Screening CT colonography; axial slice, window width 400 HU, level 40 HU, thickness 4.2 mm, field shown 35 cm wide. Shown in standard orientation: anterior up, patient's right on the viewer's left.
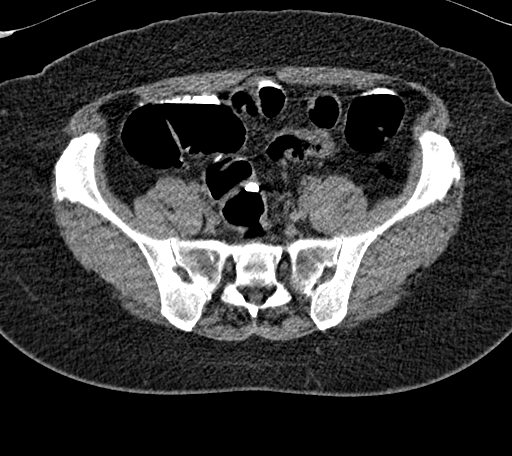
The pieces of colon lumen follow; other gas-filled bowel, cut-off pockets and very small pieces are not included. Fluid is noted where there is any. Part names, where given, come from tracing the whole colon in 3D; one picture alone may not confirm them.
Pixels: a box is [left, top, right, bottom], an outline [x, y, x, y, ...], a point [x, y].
Position: prone (face down), as the fluid layers on the anterior side.
Height: about 5 cm below the top of the iliac crests. 5 separate pieces of colon lumen.
| Part | Side | Place | Width | Content |
| --- | --- | --- | --- | --- |
| cecum near the ascending colon | on the patient's right | outline [144, 107, 153, 109, 158, 114, 178, 152, 174, 162, 179, 165, 173, 162, 164, 165, 152, 164, 130, 152, 124, 140, 124, 130, 132, 115] | 2.9 cm | gas |
| cecum | on the patient's right | [159, 96, 244, 152] | 3.3 cm | 15% of it is fluid, contrast-tagged, about 650 HU, up to 8 mm deep, fluid at [160, 96, 220, 107] |
| sigmoid colon | near the midline | outline [242, 162, 246, 163, 249, 166, 250, 172, 247, 175, 234, 181, 219, 196, 215, 197, 207, 180, 211, 174, 210, 171, 212, 173, 211, 174, 214, 176, 222, 174, 231, 169, 237, 163] | 1.2 cm | gas |
| sigmoid colon | near the midline | [224, 192, 262, 222] | 1.9 cm | gas-filled; some tagged residue lies along the wall |
| sigmoid colon near the descending colon | on the patient's left | [347, 89, 401, 149] | 2.3 cm | about 5% fluid, tagged (560 HU), up to 5 mm deep, fluid at [372, 89, 393, 95] |
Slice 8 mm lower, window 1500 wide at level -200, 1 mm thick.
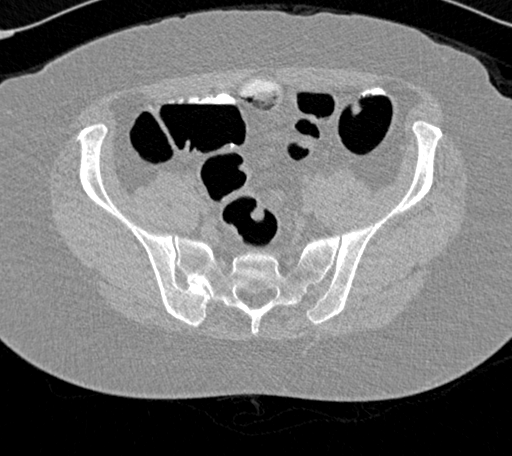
The open lumen of the colon shows in 5 places.
| Part | Side | Place | Width | Content |
| --- | --- | --- | --- | --- |
| cecum near the ascending colon | on the patient's right | outline [143, 112, 147, 112, 152, 116, 170, 146, 171, 155, 163, 161, 152, 162, 147, 160, 133, 146, 130, 133, 136, 120] | 2.2 cm | gas |
| cecum | on the patient's right | [160, 94, 244, 151] | 3.5 cm | 15% of it is fluid, tagged bright, near 660 HU, up to 8 mm deep, fluid at [169, 94, 235, 105] |
| sigmoid colon | near the midline | [201, 154, 245, 199] | 2.5 cm | gas |
| sigmoid colon | near the midline | outline [242, 198, 255, 201, 255, 206, 249, 212, 249, 216, 256, 223, 264, 220, 265, 210, 274, 217, 276, 229, 267, 242, 256, 244, 245, 240, 239, 233, 238, 228, 232, 222, 227, 222, 224, 219, 223, 212, 226, 207] | 1.6 cm | gas |
| sigmoid colon | on the patient's left | [339, 88, 391, 153] | 2.5 cm | fluid fills about 5%, tagged (630 HU), up to 7 mm deep, fluid at [362, 88, 384, 97] |
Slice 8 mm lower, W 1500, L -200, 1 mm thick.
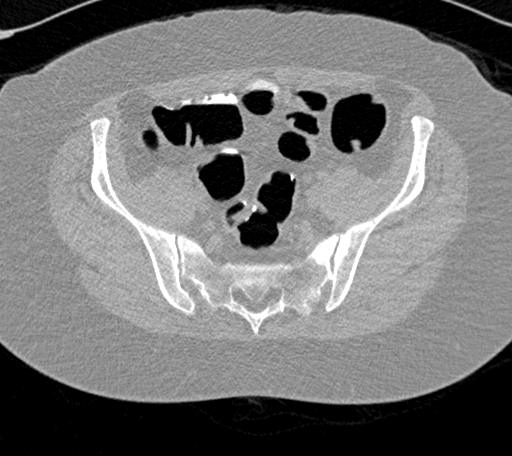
5 separate pieces of colon lumen.
| Part | Side | Place | Width | Content |
| --- | --- | --- | --- | --- |
| cecum near the ascending colon | on the patient's right | [144, 131, 156, 146] | 0.7 cm | gas |
| cecum | on the patient's right | [152, 94, 242, 145] | 3.2 cm | about 15% fluid, tagged bright, near 760 HU, up to 10 mm deep, fluid at [180, 94, 236, 107] |
| sigmoid colon | near the midline | [199, 155, 243, 199] | 2.7 cm | gas |
| sigmoid colon | near the midline | outline [277, 172, 287, 174, 289, 180, 294, 182, 290, 209, 282, 220, 276, 222, 277, 235, 271, 243, 256, 247, 243, 243, 238, 226, 248, 222, 253, 213, 262, 215, 268, 212, 266, 206, 258, 199, 259, 191, 263, 185, 271, 184, 272, 177] | 2.0 cm | gas |
| sigmoid colon | on the patient's left | [331, 94, 384, 151] | 2.9 cm | gas |